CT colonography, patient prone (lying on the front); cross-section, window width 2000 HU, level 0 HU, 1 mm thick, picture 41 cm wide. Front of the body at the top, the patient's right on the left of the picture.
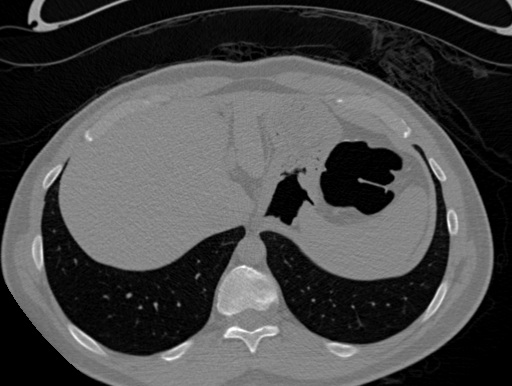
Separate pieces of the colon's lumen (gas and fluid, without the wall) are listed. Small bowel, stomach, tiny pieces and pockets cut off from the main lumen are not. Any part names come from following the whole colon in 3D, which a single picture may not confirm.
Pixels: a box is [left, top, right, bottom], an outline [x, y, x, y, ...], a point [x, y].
The slice lies about 17 cm above the top of the iliac crests. One piece of colon lumen.
1. Left colic (splenic) flexure, on the patient's left: [321, 142, 401, 213]; 3.0 cm wide; gas only.